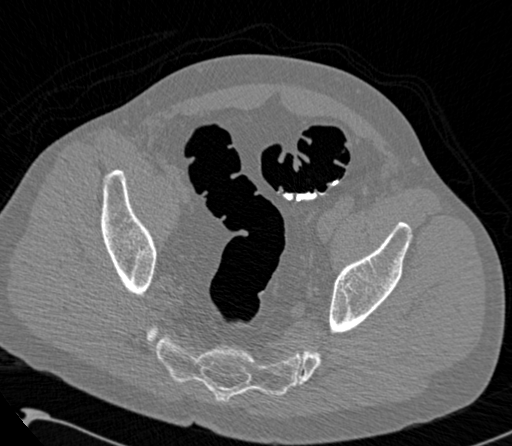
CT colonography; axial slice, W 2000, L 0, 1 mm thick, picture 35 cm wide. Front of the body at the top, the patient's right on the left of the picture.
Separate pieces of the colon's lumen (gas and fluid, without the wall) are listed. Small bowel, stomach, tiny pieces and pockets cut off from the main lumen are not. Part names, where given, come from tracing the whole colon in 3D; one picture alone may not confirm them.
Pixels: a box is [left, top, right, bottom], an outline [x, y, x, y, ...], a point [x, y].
Patient supine (face up): fluid settles along the back wall.
Level: about 10 cm below the iliac crests. 2 separate pieces of colon lumen.
Stretch from the rectum to the sigmoid colon, near the midline, at outline [211, 125, 228, 133, 231, 142, 226, 147, 233, 148, 238, 156, 239, 170, 230, 173, 229, 178, 245, 176, 256, 189, 253, 195, 269, 201, 283, 223, 283, 248, 264, 288, 256, 293, 258, 307, 248, 320, 228, 319, 210, 293, 227, 244, 234, 237, 249, 235, 244, 228, 229, 229, 223, 222, 225, 214, 214, 215, 206, 203, 209, 192, 204, 189, 198, 193, 190, 179, 189, 166, 196, 157, 185, 155, 186, 145, 197, 129]: 3.6 cm wide, gas-filled, no fluid. Sigmoid colon, on the patient's left, at outline [312, 126, 337, 128, 345, 139, 343, 146, 349, 159, 347, 163, 336, 158, 332, 160, 344, 171, 341, 177, 325, 183, 323, 194, 311, 199, 287, 199, 281, 184, 276, 190, 264, 177, 262, 153, 273, 145, 279, 145, 277, 162, 282, 164, 290, 154, 292, 169, 297, 173, 302, 166, 299, 157, 310, 163, 309, 156, 298, 149, 298, 142, 302, 139, 309, 146, 312, 143, 312, 138, 303, 134]: 2.2 cm wide, fluid fills about 10%, tagged (1110 HU), up to 9 mm deep, fluid at [283, 188, 324, 200].
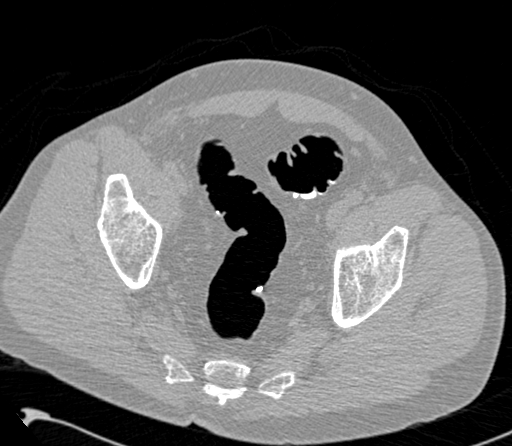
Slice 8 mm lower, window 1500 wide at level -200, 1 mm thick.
The open lumen of the colon shows in 2 places.
Stretch from the rectum to the sigmoid colon, near the midline, at outline [206, 143, 222, 147, 229, 154, 233, 167, 226, 174, 253, 182, 255, 188, 251, 193, 261, 193, 283, 222, 285, 241, 276, 264, 265, 282, 250, 291, 263, 303, 263, 312, 246, 338, 221, 336, 208, 312, 210, 285, 232, 244, 248, 231, 243, 226, 233, 230, 227, 224, 227, 212, 215, 208, 208, 185, 200, 181, 198, 166]: 3.4 cm wide, gas, with bright residue at its wall. Sigmoid colon, on the patient's left, at outline [308, 136, 325, 137, 334, 142, 339, 151, 334, 150, 332, 153, 341, 160, 341, 170, 334, 179, 326, 179, 327, 185, 320, 194, 310, 198, 295, 197, 282, 188, 268, 164, 271, 160, 275, 163, 279, 153, 283, 152, 287, 165, 292, 167, 291, 155, 294, 158, 297, 156, 293, 146, 297, 145, 306, 154, 308, 150, 300, 139]: 2.6 cm wide, about 5% fluid, tagged (960 HU), fluid at [288, 186, 321, 198].
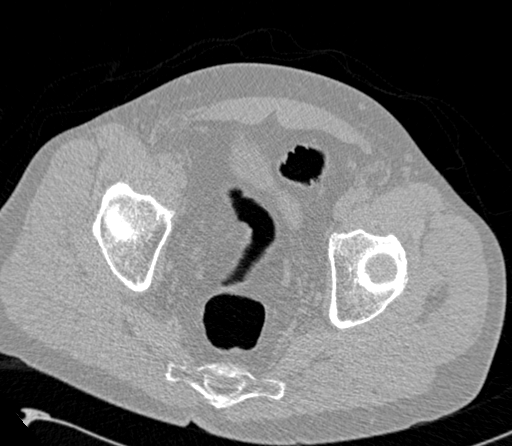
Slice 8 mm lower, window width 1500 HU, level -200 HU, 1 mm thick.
Colon lumen: 3 pieces.
Rectum, near the midline, at [204, 295, 264, 348]: 3.4 cm wide, gas-filled, no fluid. Upper rectum or lowest sigmoid colon, near the midline, at outline [233, 191, 237, 193, 239, 191, 241, 198, 250, 200, 266, 212, 273, 226, 271, 240, 249, 262, 247, 267, 239, 267, 242, 267, 241, 263, 245, 262, 242, 260, 248, 254, 246, 251, 252, 248, 253, 228, 246, 221, 239, 218, 239, 213, 234, 204, 235, 199, 232, 196]: 1.5 cm wide, gas only. Sigmoid colon, on the patient's left, at [281, 146, 323, 182]: 2.0 cm wide, gas-filled, no fluid.